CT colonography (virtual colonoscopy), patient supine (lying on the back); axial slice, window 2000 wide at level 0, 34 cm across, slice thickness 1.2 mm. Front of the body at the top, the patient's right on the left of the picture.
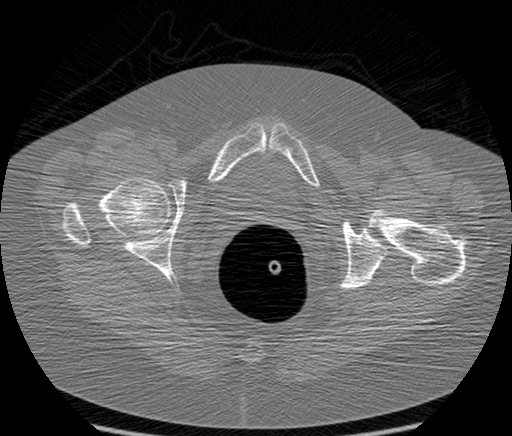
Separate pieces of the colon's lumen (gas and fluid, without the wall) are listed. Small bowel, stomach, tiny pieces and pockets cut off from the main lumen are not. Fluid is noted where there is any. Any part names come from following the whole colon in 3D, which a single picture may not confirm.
Positions are pixels; a box gives two corners and an outline is an SVG path.
Height: about 15 cm below the iliac crests. Colon lumen: one piece.
Rectum, near the midline, at x1=219 y1=225 x2=305 y2=321: 5.3 cm wide, gas, with bright residue at its wall.
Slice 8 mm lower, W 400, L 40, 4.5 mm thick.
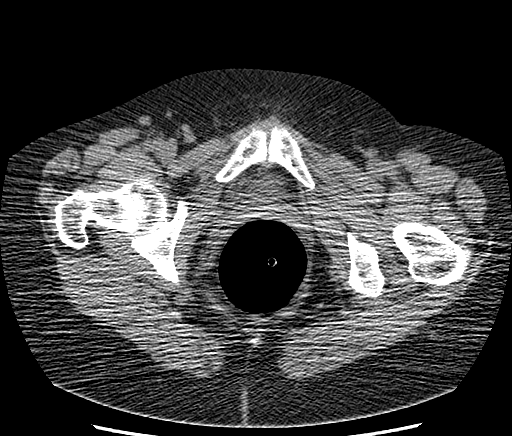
One piece of colon lumen.
Rectum, near the midline, at x1=219 y1=223 x2=305 y2=311: 5.1 cm wide, gas, with bright residue at its wall.
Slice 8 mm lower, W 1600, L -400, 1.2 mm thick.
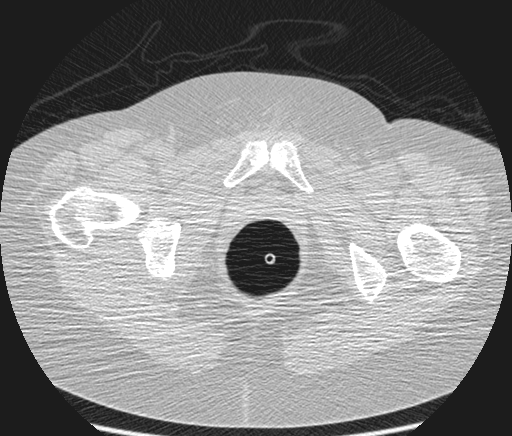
One piece of colon lumen.
Rectum, near the midline, at x1=226 y1=221 x2=298 y2=294: 3.8 cm wide, gas-filled; some tagged residue lies along the wall.